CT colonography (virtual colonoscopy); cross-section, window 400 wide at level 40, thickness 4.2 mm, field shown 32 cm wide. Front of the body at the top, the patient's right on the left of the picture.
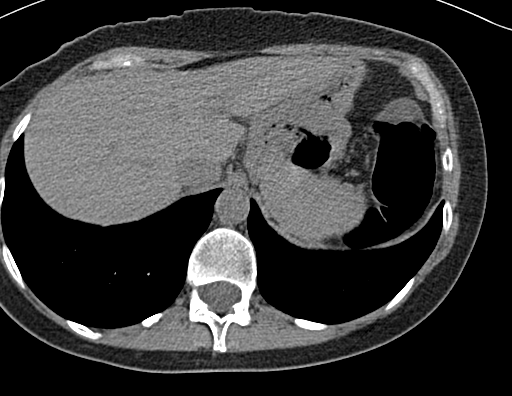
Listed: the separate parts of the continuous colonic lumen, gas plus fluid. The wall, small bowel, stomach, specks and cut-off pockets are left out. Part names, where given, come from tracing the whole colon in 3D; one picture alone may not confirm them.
In pixels: boxes by their left, top, right and bottom edges, outlines as x,y pairs in turn, points as (x, y).
Position: prone, as the fluid layers on the front side.
The slice lies about 15 cm above the top of the iliac crests. Colon lumen: one piece.
1. Descending colon running into the left colic (splenic) flexure, on the patient's left: outline (400,100,413,101,421,114,421,131,415,132,414,128,408,133,430,148,430,194,418,215,396,234,355,245,348,239,367,226,372,212,385,225,389,224,382,209,392,208,374,192,373,178,382,143,407,143,386,135,378,127,378,123,384,123,382,117,387,110); 3.6 cm wide; about 15% fluid, not tagged, about 20 HU, up to 21 mm deep, fluid at (l=382, t=100, r=423, b=132).